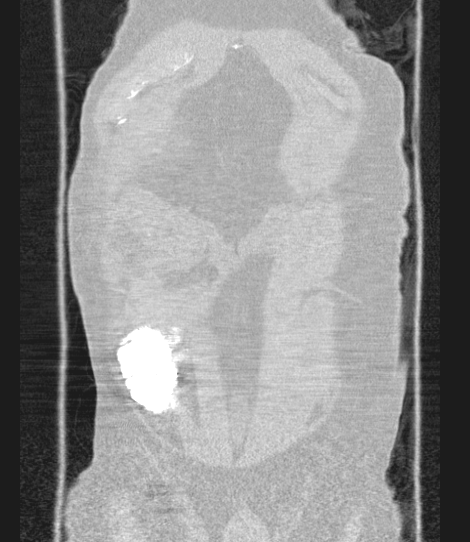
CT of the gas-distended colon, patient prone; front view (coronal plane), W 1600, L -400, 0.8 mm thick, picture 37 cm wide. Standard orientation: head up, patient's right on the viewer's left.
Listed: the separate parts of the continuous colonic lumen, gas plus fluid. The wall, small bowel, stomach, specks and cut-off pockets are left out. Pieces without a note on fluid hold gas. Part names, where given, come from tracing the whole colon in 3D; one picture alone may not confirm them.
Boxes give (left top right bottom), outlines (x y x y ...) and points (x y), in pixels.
One piece of colon lumen.
Loop of colon, on the patient's right, at (117 326 181 412): 4.1 cm wide, fluid-filled, almost no gas, contrast-tagged, about 2090 HU.